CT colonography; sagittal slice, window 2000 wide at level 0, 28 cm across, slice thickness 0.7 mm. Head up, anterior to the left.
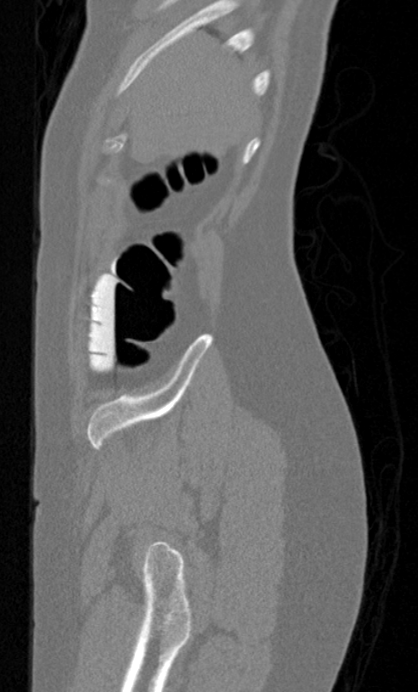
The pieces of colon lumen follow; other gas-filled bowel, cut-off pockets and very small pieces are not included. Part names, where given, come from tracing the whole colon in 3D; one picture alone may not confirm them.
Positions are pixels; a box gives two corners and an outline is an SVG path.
Patient prone (face down): fluid settles along the front wall.
The plane lies 12 cm right of the midline. The open lumen of the colon shows in 5 places.
| Part | Place | Width | Content |
| --- | --- | --- | --- |
| colon | x1=88 y1=246 x2=173 y2=367 | 4.4 cm | 30% of it is fluid, tagged (780 HU), up to 21 mm deep, fluid at x1=88 y1=259 x2=119 y2=367 |
| colon | x1=132 y1=174 x2=167 y2=209 | 2.0 cm | filled with gas |
| colon | x1=153 y1=234 x2=180 y2=265 | 1.5 cm | gas-filled, no fluid |
| colon | x1=167 y1=165 x2=182 y2=190 | 0.8 cm | filled with gas |
| colon | outline M191 154H197L200 157L208 156L215 159L216 162V168L213 172L209 173L203 161L201 163L203 177L202 179L194 181L193 183H191L188 179L183 164V159L187 156H190Z | 1.2 cm | gas only |